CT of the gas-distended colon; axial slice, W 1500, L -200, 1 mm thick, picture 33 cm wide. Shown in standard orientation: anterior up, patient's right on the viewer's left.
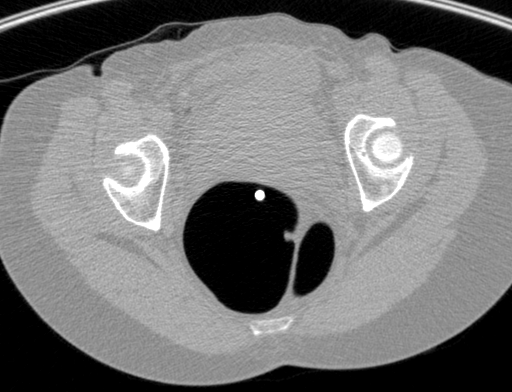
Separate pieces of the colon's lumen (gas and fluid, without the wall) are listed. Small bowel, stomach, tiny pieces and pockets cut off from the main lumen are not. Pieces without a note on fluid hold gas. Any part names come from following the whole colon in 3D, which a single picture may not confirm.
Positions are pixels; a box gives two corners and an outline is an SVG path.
Position: prone (face down), as the fluid layers on the front side.
The slice lies about 11 cm below the iliac crests. Colon lumen: 2 pieces.
| Part | Side | Place | Width | Content |
| --- | --- | --- | --- | --- |
| rectum | near the midline | x1=184 y1=170 x2=295 y2=312 | 6.2 cm | a little fluid, untagged (0 HU), up to 10 mm deep, fluid at x1=229 y1=170 x2=257 y2=184 |
| rectosigmoid region | - | x1=294 y1=224 x2=333 y2=294 | 2.1 cm | gas |